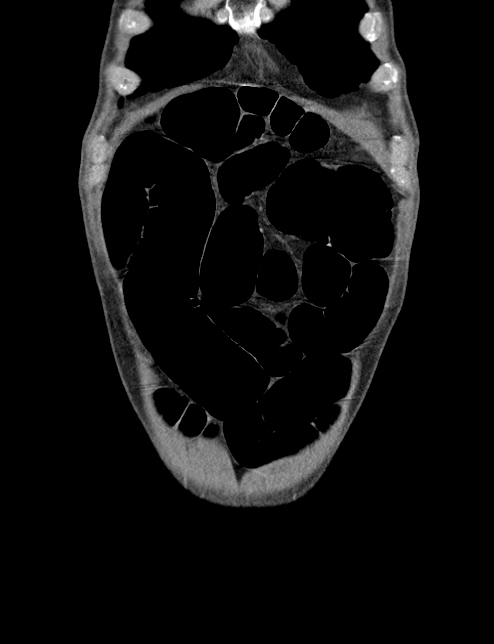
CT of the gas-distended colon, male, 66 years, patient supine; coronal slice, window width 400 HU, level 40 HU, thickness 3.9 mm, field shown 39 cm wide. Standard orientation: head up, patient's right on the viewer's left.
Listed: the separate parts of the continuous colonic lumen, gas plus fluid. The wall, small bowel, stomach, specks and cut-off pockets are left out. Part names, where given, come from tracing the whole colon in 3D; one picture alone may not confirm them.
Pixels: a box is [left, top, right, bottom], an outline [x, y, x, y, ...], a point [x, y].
6 separate pieces of colon lumen.
1. Colon, on the patient's right: outline [139, 132, 154, 134, 185, 149, 207, 171, 213, 213, 197, 261, 196, 291, 187, 299, 196, 299, 197, 304, 191, 309, 199, 308, 213, 326, 252, 358, 266, 377, 263, 388, 252, 400, 223, 418, 214, 416, 161, 367, 127, 303, 124, 283, 131, 270, 129, 265, 146, 238, 147, 221, 153, 209, 161, 206, 152, 202, 152, 192, 158, 185, 155, 180, 140, 187, 146, 208, 132, 248, 120, 263, 114, 262, 111, 255, 103, 218, 105, 192, 119, 148]; 5.3 cm wide; no fluid.
2. Colon, on the patient's right: outline [163, 391, 172, 393, 175, 395, 177, 399, 182, 399, 185, 401, 182, 410, 177, 417, 171, 415, 168, 412, 168, 409, 164, 408, 160, 397, 160, 393]; 1.2 cm wide; no fluid.
3. Colon, on the patient's right: [162, 88, 238, 158]; 4.5 cm wide; filled with gas.
4. Colon, on the patient's right: [183, 406, 204, 430]; 1.5 cm wide; gas only.
5. Colon, near the midline: [201, 207, 261, 304]; 4.2 cm wide; filled with gas.
6. Colon, on the patient's left: [267, 160, 391, 260]; 5.2 cm wide; gas only.